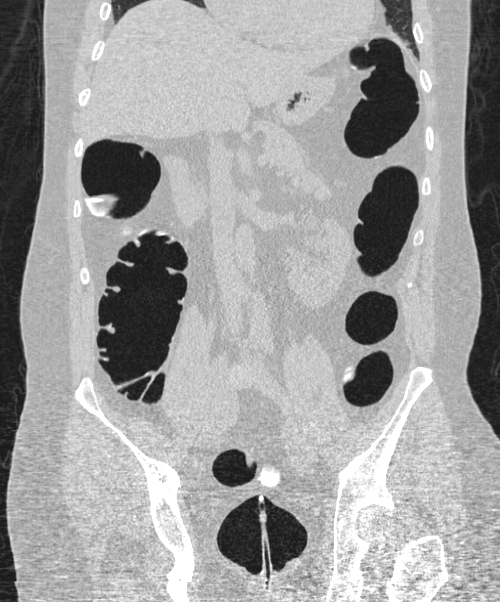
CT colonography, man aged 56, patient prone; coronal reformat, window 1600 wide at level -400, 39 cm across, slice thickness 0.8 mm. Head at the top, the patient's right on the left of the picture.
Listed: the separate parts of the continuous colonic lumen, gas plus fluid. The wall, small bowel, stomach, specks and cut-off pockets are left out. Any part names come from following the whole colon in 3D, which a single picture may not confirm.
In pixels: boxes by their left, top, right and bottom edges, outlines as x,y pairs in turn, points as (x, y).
Colon lumen: 12 pieces.
1. Right colic (hepatic) flexure, on the patient's right: (l=82, t=140, r=159, b=217); 4.0 cm wide; gas-filled, no fluid.
2. Right colic (hepatic) flexure, on the patient's right: (l=86, t=199, r=102, b=214); 1.0 cm wide; about 85% fluid, tagged bright, near 490 HU, fluid at (l=86, t=199, r=102, b=210).
3. Ascending colon near the cecum, on the patient's right: (l=97, t=232, r=186, b=383); 5.2 cm wide; gas, with bright residue at its wall.
4. Cecum near the ascending colon, on the patient's right: outline (147,377,150,378,136,399,129,398,129,392,127,390,124,392,119,391); 1.0 cm wide; filled with gas.
5. Cecum, on the patient's right: outline (159,374,162,374,164,376,161,394,156,400,150,402,143,400,149,387); 1.1 cm wide; filled with gas.
6. Rectosigmoid region, near the midline: (l=213, t=449, r=255, b=485); 2.5 cm wide; gas only.
7. Rectum, near the midline: (l=217, t=496, r=261, b=573); 3.4 cm wide; gas-filled, no fluid.
8. Rectum, near the midline: outline (264,497,274,506,292,515,306,532,304,548,297,556,287,559,283,566,278,569,273,568,274,565,271,560,266,525,266,510,269,509,265,506); 2.9 cm wide; gas, with bright residue at its wall.
9. Junction of the sigmoid and descending colon, on the patient's left: (l=344, t=351, r=392, b=405); 2.8 cm wide; filled with gas.
10. Splenic flexure running into the transverse colon, on the patient's left: (l=345, t=39, r=418, b=157); 4.0 cm wide; no fluid.
11. Descending colon, on the patient's left: (l=346, t=292, r=396, b=344); 3.6 cm wide; filled with gas.
12. Descending colon, on the patient's left: (l=354, t=167, r=417, b=275); 4.0 cm wide; gas only.